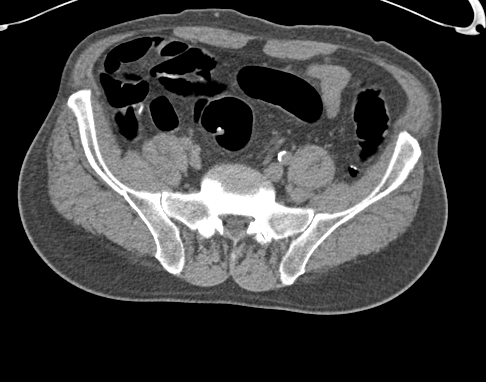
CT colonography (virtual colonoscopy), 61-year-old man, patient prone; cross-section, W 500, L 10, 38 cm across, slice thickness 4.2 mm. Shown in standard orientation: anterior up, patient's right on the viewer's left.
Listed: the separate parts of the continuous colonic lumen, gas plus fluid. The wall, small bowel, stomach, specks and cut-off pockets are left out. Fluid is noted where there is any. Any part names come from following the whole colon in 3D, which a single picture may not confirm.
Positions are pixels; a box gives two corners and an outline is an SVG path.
Level: about 5 cm below the iliac crests. Colon lumen: 4 pieces.
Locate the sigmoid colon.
Near the midline, x1=202 y1=98 x2=250 y2=148, 2.4 cm wide; on the patient's left, outline M250 67L268 69L302 80L317 94L320 105L318 114L314 118L306 119L279 103L248 94L239 81L241 72Z, 2.5 cm wide.
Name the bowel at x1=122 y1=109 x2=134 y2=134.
Cecum, 0.7 cm wide.
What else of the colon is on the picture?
Sigmoid-descending junction, on the patient's left, outline M366 92L367 96L382 102L383 114L386 118L384 128L380 132L377 142L368 151L362 144H366L372 139L365 136L360 137L358 135L361 123L359 119L357 120L355 118L357 106L359 102L367 96L364 94Z, 2.1 cm wide.